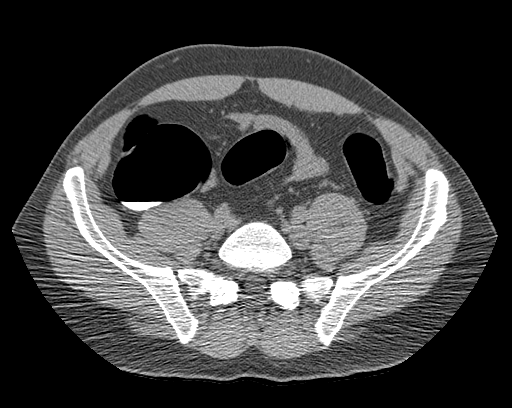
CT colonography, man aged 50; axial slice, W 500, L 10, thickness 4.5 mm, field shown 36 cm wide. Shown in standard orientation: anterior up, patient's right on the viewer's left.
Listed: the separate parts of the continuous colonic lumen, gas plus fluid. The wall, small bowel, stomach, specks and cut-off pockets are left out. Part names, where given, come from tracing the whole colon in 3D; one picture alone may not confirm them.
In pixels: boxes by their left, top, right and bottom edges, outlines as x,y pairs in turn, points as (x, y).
The fluid lies against the posterior wall of the bowel, so the patient is supine (lying on the back).
Level: about 4 cm below the top of the iliac crests. Colon lumen: 4 pieces.
1. Cecum, on the patient's right: (l=114, t=125, r=209, b=209); 4.6 cm wide; about 5% fluid, contrast-tagged, about 1000 HU, up to 7 mm deep, fluid at (l=122, t=200, r=166, b=209).
2. Cecum, on the patient's right: outline (140,118,148,119,151,121,152,124,140,135,133,144,126,149,125,147,127,142,126,139,128,129,134,121); 1.0 cm wide; gas only.
3. Sigmoid colon, near the midline: (l=223, t=131, r=284, b=183); 2.7 cm wide; gas only.
4. Sigmoid-descending junction, on the patient's left: outline (354,135,371,139,379,147,386,178,390,182,389,190,385,194,387,195,380,201,371,200,364,195,350,166,344,146,347,140); 2.4 cm wide; no fluid.
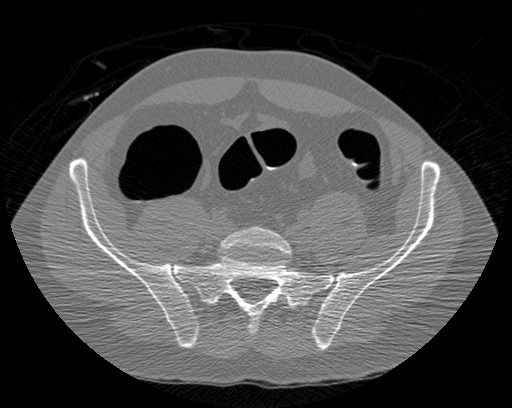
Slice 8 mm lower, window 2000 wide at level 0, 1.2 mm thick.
4 separate pieces of colon lumen.
1. Cecum, on the patient's right: (l=119, t=125, r=201, b=202); 4.8 cm wide; gas-filled, no fluid.
2. Sigmoid colon, near the midline: outline (240,137,244,137,261,171,249,178,243,186,229,189,222,185,219,164,224,154); 2.5 cm wide; gas-filled, no fluid.
3. Sigmoid colon, near the midline: (l=251, t=129, r=295, b=166); 2.5 cm wide; filled with gas.
4. Sigmoid-descending junction, on the patient's left: outline (350,129,367,133,375,139,379,150,379,172,376,178,362,178,359,176,357,171,369,163,367,161,356,162,353,157,345,156,341,150,338,142,339,137,343,132); 2.0 cm wide; gas only.
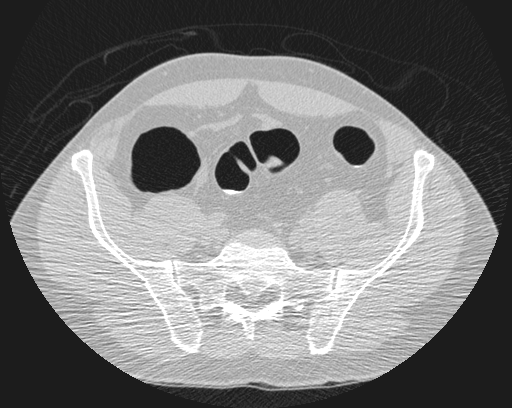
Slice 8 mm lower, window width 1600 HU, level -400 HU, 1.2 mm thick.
4 separate pieces of colon lumen.
1. Cecum, on the patient's right: (l=132, t=127, r=199, b=191); 4.3 cm wide; gas only.
2. Sigmoid colon, near the midline: outline (239,142,244,143,255,166,250,169,241,159,234,155,233,157,240,170,248,176,248,182,243,189,224,188,217,181,215,173,216,167,223,154,228,152,231,147); 1.8 cm wide; gas-filled; some tagged residue lies along the wall.
3. Sigmoid colon, near the midline: (l=250, t=129, r=298, b=164); 2.0 cm wide; gas only.
4. Sigmoid-descending junction, on the patient's left: (l=333, t=127, r=373, b=164); 2.2 cm wide; gas-filled, no fluid.